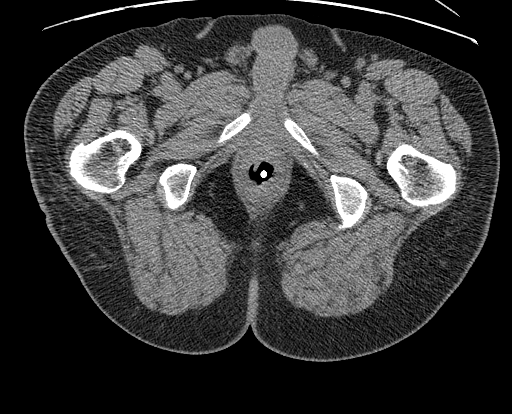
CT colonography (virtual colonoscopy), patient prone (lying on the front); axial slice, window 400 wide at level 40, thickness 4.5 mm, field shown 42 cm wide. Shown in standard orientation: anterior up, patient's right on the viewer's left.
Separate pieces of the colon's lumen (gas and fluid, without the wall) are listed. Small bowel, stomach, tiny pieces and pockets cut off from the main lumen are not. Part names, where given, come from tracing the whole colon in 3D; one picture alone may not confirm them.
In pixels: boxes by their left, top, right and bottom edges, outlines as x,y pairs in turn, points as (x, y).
The slice lies about 20 cm below the iliac crests. One piece of colon lumen.
1. Rectum, near the midline: (l=250, t=164, r=271, b=181); 0.4 cm wide; gas, with bright residue at its wall.